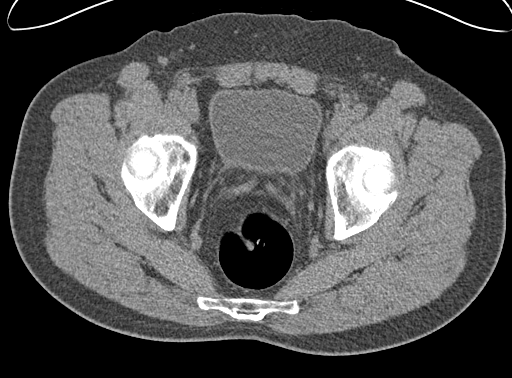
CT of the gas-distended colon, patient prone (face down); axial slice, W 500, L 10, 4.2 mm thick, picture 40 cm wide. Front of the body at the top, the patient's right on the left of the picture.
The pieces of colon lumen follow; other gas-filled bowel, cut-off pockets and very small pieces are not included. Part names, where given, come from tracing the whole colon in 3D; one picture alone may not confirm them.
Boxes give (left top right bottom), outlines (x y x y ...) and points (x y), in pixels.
Height: about 12 cm below the top of the iliac crests. One piece of colon lumen.
1. Rectum, near the midline: (220 217 291 287); 2.9 cm wide; filled with gas.